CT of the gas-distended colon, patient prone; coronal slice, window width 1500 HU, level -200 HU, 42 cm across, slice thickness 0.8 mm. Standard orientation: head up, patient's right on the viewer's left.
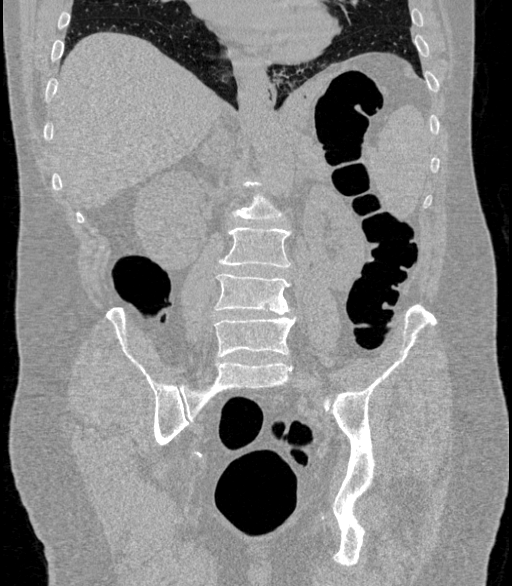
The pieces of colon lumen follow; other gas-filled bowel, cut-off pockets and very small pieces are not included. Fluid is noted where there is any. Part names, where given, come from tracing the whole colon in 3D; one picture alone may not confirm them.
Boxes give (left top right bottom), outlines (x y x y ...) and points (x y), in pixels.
The open lumen of the colon shows in 10 places.
1. Cecum, on the patient's right: (113 256 170 314); 3.8 cm wide.
2. Rectum, near the midline: (215 450 295 534); 6.3 cm wide.
3. Sigmoid colon near the rectum, near the midline: (219 398 262 448); 3.3 cm wide.
4. Sigmoid colon, near the midline: (273 423 284 437); 0.8 cm wide.
5. Sigmoid colon, on the patient's left: (287 421 311 445); 1.7 cm wide.
6. Sigmoid colon, on the patient's left: (291 449 306 464); 0.8 cm wide.
7. Descending colon running into the left colic (splenic) flexure, on the patient's left: outline (349 71 362 73 371 80 382 102 372 114 363 110 358 102 353 105 368 124 359 144 359 156 332 165 325 156 328 150 323 148 317 134 316 105 331 82); 3.8 cm wide.
8. Descending colon, on the patient's left: (332 164 368 195); 2.4 cm wide.
9. Descending colon near the sigmoid colon, on the patient's left: outline (383 213 412 230 408 243 415 244 417 251 410 266 398 267 406 277 396 286 390 285 398 293 394 304 384 300 380 305 382 310 392 311 384 326 387 331 377 346 367 348 358 343 354 331 372 326 366 322 354 323 347 311 347 301 355 281 362 276 364 265 375 260 372 251 380 244 368 240 363 220); 2.8 cm wide.
10. Descending colon, on the patient's left: (353 195 379 214); 1.4 cm wide.